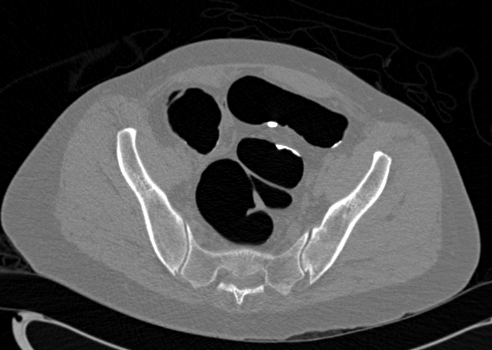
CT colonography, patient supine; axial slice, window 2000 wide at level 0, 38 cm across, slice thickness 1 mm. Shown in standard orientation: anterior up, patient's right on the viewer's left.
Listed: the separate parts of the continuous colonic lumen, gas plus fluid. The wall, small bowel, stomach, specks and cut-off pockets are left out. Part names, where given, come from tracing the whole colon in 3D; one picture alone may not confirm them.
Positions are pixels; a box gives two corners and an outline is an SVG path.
Height: about 8 cm below the iliac crests. 5 separate pieces of colon lumen.
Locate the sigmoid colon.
On the patient's left, outline M246 76L259 78L343 116L347 123L341 138L324 147L310 143L293 128L276 120L261 123L241 120L230 110L227 97L232 84Z, 3.5 cm wide, gas, with bright residue at its wall; near the midline, outline M246 138L265 140L272 143L278 151L285 149L299 157L302 162V172L296 184L292 187L278 184L262 177L243 163L238 156L237 148L238 144Z, 2.6 cm wide, gas-filled; some tagged residue lies along the wall; near the midline, outline M251 176L272 188H275L288 194L291 198L288 205L284 207H271L266 205L256 189Z, 1.5 cm wide, no fluid.
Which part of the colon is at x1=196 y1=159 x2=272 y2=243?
Rectosigmoid region, 4.3 cm wide, gas-filled, no fluid.
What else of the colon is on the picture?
Cecum, on the patient's right, x1=168 y1=88 x2=220 y2=153, 3.7 cm wide, filled with gas.